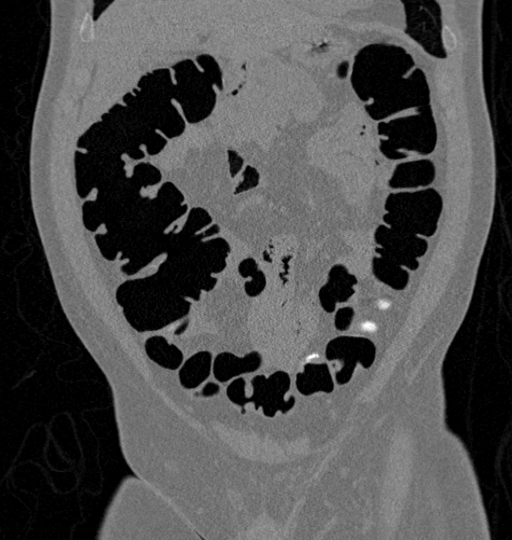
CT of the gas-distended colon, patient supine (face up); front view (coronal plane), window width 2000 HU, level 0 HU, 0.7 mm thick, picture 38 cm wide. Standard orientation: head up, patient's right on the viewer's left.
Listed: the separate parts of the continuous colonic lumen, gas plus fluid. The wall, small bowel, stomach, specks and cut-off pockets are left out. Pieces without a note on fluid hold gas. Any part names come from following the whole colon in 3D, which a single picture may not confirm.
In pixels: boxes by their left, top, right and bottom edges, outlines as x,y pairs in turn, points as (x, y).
The open lumen of the colon shows in 10 places.
Colonic loop, on the patient's right, at outline (201,55,213,58,220,72,221,86,211,84,210,112,189,122,171,97,183,121,181,132,168,137,156,127,165,140,159,151,149,153,142,142,143,156,134,159,125,151,119,157,126,178,142,163,159,171,158,181,140,186,142,198,155,198,167,182,182,195,185,211,165,227,165,235,178,234,193,208,207,213,210,221,193,234,204,236,215,225,217,231,200,240,223,239,225,265,209,274,215,282,201,288,197,300,182,297,189,303,186,314,139,331,126,318,117,290,126,281,155,274,168,253,160,252,131,274,122,270,130,259,121,259,121,250,113,259,104,256,95,237,108,232,106,224,92,231,83,219,84,204,94,202,99,191,78,193,76,152,89,151,78,141,115,105,127,107,124,96,141,91,144,75,167,69,176,85,173,67,189,59,204,72): 4.2 cm wide. Colonic loop, near the midline, at outline (279,371,286,373,289,379,288,388,282,396,283,401,287,402,291,397,293,398,292,405,284,412,278,409,273,415,267,415,264,413,261,404,256,409,253,400,240,404,229,398,227,388,235,379,241,378,243,380,243,396,249,399,254,393,252,383,256,376,262,375,267,379): 2.1 cm wide. Colonic loop, on the patient's left, at (l=296, t=364, r=332, b=395): 1.9 cm wide. Colonic loop, on the patient's left, at outline (340,265,345,269,346,273,352,275,356,281,350,287,353,292,344,301,336,300,334,308,328,312,322,306,319,292,321,288,327,284,330,278,329,274,331,269): 1.8 cm wide. Colonic loop, on the patient's left, at outline (341,336,366,338,374,347,374,356,371,363,367,367,364,367,357,360,349,378,343,383,338,382,336,375,344,367,344,360,337,357,329,359,326,355,328,344): 1.9 cm wide. Colonic loop, on the patient's left, at (l=335, t=307, r=352, b=329): 1.1 cm wide. Colonic loop, on the patient's left, at outline (372,44,400,47,410,56,413,64,401,75,403,79,408,79,416,69,423,73,435,128,431,151,400,147,395,150,405,156,394,159,381,150,381,140,389,137,379,134,379,123,421,112,418,106,410,106,380,119,372,118,366,107,373,104,374,98,362,99,351,79,356,56): 3.6 cm wide. Colonic loop, on the patient's left, at (l=361, t=322, r=374, b=330): 0.7 cm wide, filled with fluid, tagged bright, near 840 HU. Colonic loop, on the patient's left, at outline (428,189,434,190,441,202,435,229,430,235,414,234,425,241,426,247,414,258,415,268,399,265,407,273,407,279,402,288,396,289,374,273,373,260,382,257,376,249,384,247,377,243,375,234,380,225,391,228,391,224,384,220,389,212,385,205,390,194): 3.1 cm wide. Colonic loop, on the patient's left, at (l=390, t=160, r=433, b=187): 1.8 cm wide.